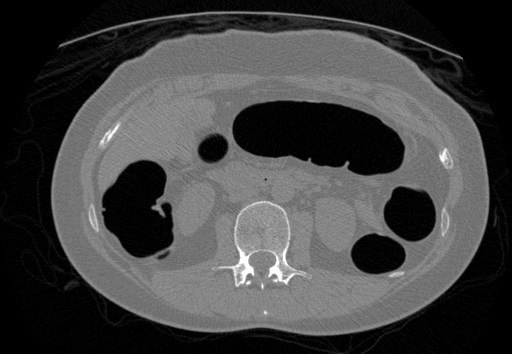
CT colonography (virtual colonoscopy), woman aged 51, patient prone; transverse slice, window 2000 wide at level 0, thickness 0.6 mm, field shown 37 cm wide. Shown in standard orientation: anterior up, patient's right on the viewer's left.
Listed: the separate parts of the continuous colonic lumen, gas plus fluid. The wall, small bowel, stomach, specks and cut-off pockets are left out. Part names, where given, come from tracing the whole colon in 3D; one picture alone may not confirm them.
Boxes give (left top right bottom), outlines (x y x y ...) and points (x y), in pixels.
Level: about 10 cm above the iliac crests. The open lumen of the colon shows in 5 places.
Hepatic flexure, on the patient's right, at (103 161 172 256): 3.5 cm wide, gas-filled, no fluid. Transverse colon, on the patient's right, at (199 135 226 161): 1.7 cm wide, gas only. Transverse colon, on the patient's left, at (233 101 403 174): 4.3 cm wide, no fluid. Descending colon, on the patient's left, at (352 234 404 273): 2.7 cm wide, gas-filled, no fluid. Transverse colon, on the patient's left, at (384 187 434 240): 3.4 cm wide, gas only.